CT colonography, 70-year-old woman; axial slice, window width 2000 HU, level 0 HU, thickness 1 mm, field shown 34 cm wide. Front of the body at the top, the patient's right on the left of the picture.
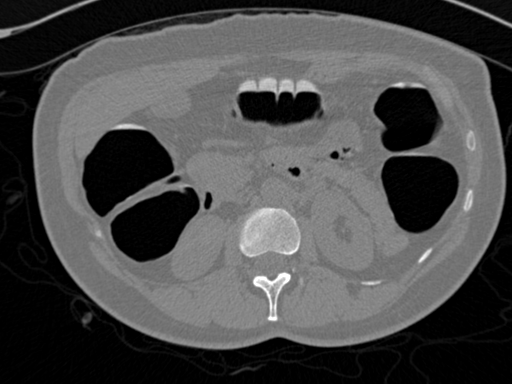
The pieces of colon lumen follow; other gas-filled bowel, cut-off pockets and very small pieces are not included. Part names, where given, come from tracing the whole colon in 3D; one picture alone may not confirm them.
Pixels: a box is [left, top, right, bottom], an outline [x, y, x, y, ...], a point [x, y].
Patient prone: fluid settles along the anterior wall.
The slice lies about 11 cm above the iliac crests. Colon lumen: 5 pieces.
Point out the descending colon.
On the patient's left, [382, 157, 457, 231], 4.3 cm wide, filled with gas.
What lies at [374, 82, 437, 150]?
Transverse colon, 3.5 cm wide, about 5% fluid, tagged (310 HU), up to 5 mm deep, fluid at [391, 82, 424, 89].
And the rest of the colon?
Hepatic flexure, on the patient's right, outline [122, 124, 138, 125, 148, 132, 166, 151, 172, 171, 100, 215, 90, 204, 83, 184, 85, 160, 111, 127], 4.3 cm wide, under 5% fluid, tagged bright, near 490 HU, up to 5 mm deep, fluid at [110, 124, 143, 131].
Ascending colon near the hepatic flexure, on the patient's right, outline [186, 188, 195, 193, 198, 208, 170, 250, 154, 258, 137, 260, 118, 247, 111, 224, 119, 214, 166, 192, 185, 194], 3.8 cm wide, no fluid.
Transverse colon, near the midline, [239, 78, 318, 123], 2.8 cm wide, 30% of it is fluid, contrast-tagged, about 460 HU, up to 11 mm deep, fluid at [239, 78, 318, 94].